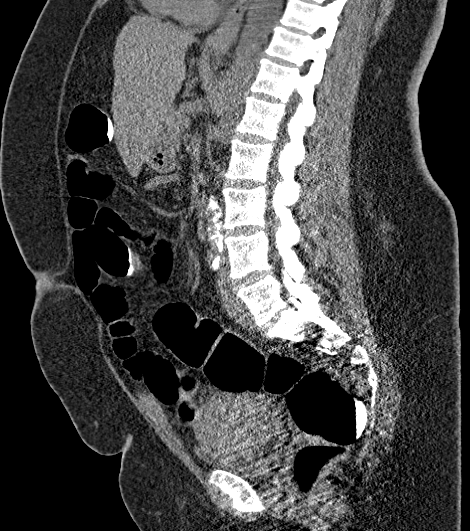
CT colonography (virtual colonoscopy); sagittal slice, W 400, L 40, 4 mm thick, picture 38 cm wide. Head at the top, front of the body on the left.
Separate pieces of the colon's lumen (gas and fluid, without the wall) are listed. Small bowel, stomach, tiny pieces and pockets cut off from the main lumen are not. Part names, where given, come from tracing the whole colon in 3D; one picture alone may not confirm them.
Pixels: a box is [left, top, right, bottom], an outline [x, y, x, y, ...], a point [x, y].
Position: supine, as the fluid layers on the back side.
The plane lies 1 cm left of the midline. The open lumen of the colon shows in 7 places.
Colonic loop at [67, 105, 112, 151]: 3.1 cm wide, 5% of it is fluid, contrast-tagged, about 950 HU, up to 6 mm deep, fluid at [105, 122, 112, 137]. Colonic loop at outline [90, 229, 98, 229, 111, 234, 120, 246, 130, 251, 131, 261, 127, 263, 132, 267, 130, 273, 110, 272, 102, 266, 99, 260, 92, 256, 85, 242, 86, 234]: 2.3 cm wide, about 5% fluid, tagged bright, near 330 HU, up to 4 mm deep, fluid at [127, 250, 131, 262] and [126, 265, 132, 274]. Colonic loop at outline [177, 303, 186, 305, 193, 313, 194, 321, 190, 326, 192, 332, 198, 329, 204, 320, 218, 326, 218, 331, 199, 365, 190, 365, 182, 360, 155, 329, 154, 319, 157, 313, 163, 307]: 2.9 cm wide, gas only. Colonic loop at [205, 335, 263, 391]: 3.8 cm wide, gas only. Colonic loop at [266, 356, 301, 392]: 2.2 cm wide, gas only. Colonic loop at outline [315, 373, 325, 376, 352, 401, 356, 400, 364, 407, 366, 422, 356, 440, 333, 441, 321, 432, 302, 429, 295, 420, 289, 407, 289, 394, 305, 378]: 4.2 cm wide, fluid fills about 10%, tagged bright, near 710 HU, up to 12 mm deep, fluid at [352, 400, 366, 440]. Colonic loop at outline [314, 447, 335, 447, 337, 450, 329, 454, 320, 463, 320, 465, 317, 465, 314, 468, 314, 473, 307, 476, 307, 484, 304, 487, 300, 483, 300, 479, 298, 477, 299, 475, 297, 473, 296, 462, 298, 456, 303, 450]: 1.7 cm wide, gas-filled, no fluid.